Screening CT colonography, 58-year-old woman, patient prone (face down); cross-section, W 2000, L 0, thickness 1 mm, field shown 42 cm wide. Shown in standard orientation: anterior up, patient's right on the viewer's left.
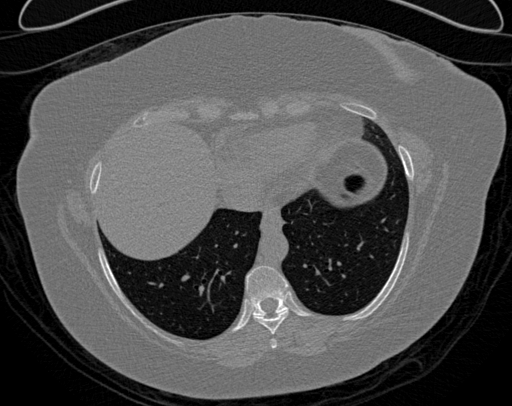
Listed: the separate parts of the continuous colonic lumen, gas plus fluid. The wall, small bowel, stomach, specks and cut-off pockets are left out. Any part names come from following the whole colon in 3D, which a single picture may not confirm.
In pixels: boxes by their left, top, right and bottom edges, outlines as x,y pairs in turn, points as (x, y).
Level: about 23 cm above the iliac crests. Colon lumen: one piece.
1. Loop of colon, on the patient's left: (l=346, t=176, r=362, b=191); 1.1 cm wide; filled with gas.